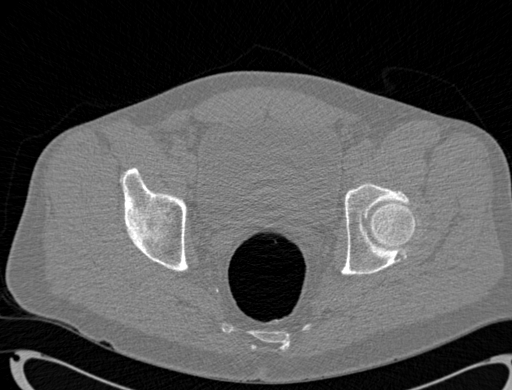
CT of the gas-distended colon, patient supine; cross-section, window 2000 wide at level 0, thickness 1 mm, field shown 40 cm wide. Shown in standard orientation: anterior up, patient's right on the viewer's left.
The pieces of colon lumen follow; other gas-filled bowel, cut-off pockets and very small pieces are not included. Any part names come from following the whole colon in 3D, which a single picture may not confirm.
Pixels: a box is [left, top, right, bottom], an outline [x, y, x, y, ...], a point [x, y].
Level: about 15 cm below the top of the iliac crests. One piece of colon lumen.
1. Rectum, near the midline: [229, 234, 304, 321]; 5.8 cm wide; gas-filled, no fluid.